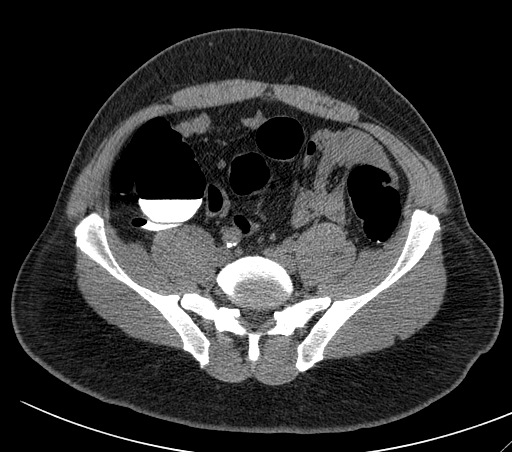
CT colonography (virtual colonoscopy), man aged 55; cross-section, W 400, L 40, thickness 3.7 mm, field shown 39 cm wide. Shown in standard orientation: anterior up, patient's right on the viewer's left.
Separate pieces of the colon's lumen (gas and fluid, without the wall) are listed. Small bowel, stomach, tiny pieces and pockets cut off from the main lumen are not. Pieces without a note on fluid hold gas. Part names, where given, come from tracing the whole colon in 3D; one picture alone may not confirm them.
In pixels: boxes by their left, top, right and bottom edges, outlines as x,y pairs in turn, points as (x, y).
Patient supine: fluid settles along the posterior wall.
Height: about 5 cm below the top of the iliac crests. Colon lumen: 4 pieces.
Cecum, on the patient's right, at outline (156,119,179,135,179,142,191,151,191,160,203,177,199,203,186,219,150,219,140,202,137,162,133,158,129,186,120,189,114,183,116,169,132,141): 4.9 cm wide, fluid fills about 20%, tagged bright, near 790 HU, up to 18 mm deep, fluid at (l=140, t=197, r=199, b=219). Sigmoid colon, near the midline, at (l=231, t=154, r=266, b=193): 2.4 cm wide. Sigmoid colon, near the midline, at (l=257, t=118, r=301, b=157): 2.8 cm wide. Junction of the sigmoid and descending colon, on the patient's left, at (l=349, t=167, r=398, b=239): 2.7 cm wide.
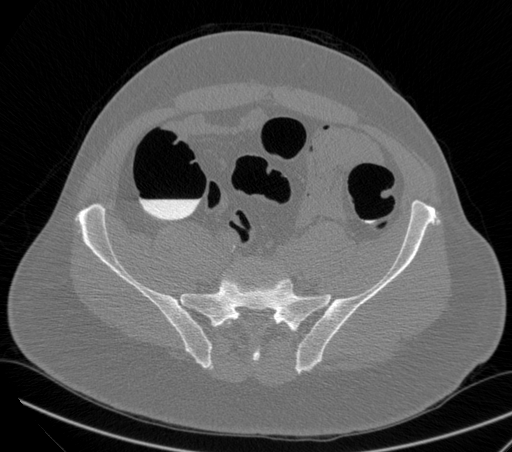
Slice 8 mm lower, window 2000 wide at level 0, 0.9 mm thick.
Colon lumen: 4 pieces.
Cecum, on the patient's right, at (l=134, t=128, r=205, b=219): 4.6 cm wide, about 20% fluid, tagged bright, near 800 HU, up to 18 mm deep, fluid at (l=140, t=197, r=199, b=219). Sigmoid colon, near the midline, at outline (245,156,263,159,266,162,264,170,268,176,273,170,279,172,282,178,285,178,289,189,286,200,281,202,266,196,264,193,248,193,234,186,232,176,237,161): 2.4 cm wide. Sigmoid colon, near the midline, at (l=262, t=118, r=305, b=157): 2.8 cm wide. Junction of the sigmoid and descending colon, on the patient's left, at (l=348, t=164, r=393, b=218): 2.6 cm wide, gas, with bright residue at its wall.
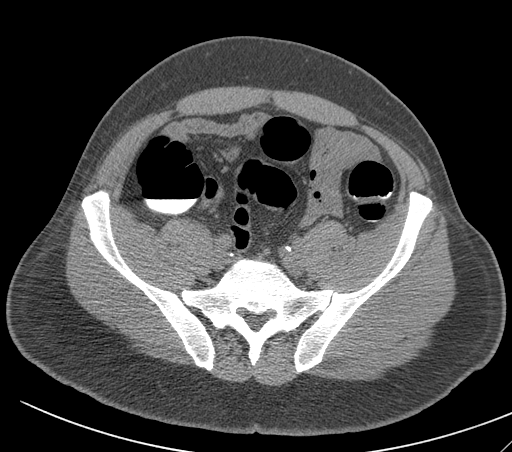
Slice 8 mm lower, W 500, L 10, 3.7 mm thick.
Colon lumen: 5 pieces.
Cecum, on the patient's right, at (l=138, t=139, r=202, b=212): 3.7 cm wide, fluid fills about 15%, contrast-tagged, about 770 HU, up to 13 mm deep, fluid at (l=146, t=196, r=195, b=212). Sigmoid colon, near the midline, at outline (249,162,282,172,294,188,295,195,293,198,285,204,270,204,260,200,256,189,251,191,246,183,241,185,239,179): 2.5 cm wide. Sigmoid colon, near the midline, at (l=262, t=118, r=308, b=159): 2.8 cm wide. Junction of the sigmoid and descending colon, on the patient's left, at (l=350, t=162, r=391, b=194): 2.4 cm wide. Junction of the sigmoid and descending colon, on the patient's left, at (l=361, t=205, r=382, b=218): 0.9 cm wide.